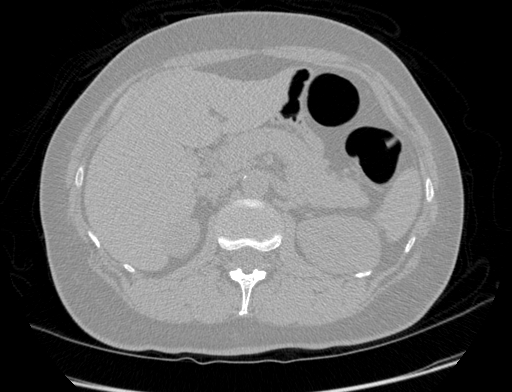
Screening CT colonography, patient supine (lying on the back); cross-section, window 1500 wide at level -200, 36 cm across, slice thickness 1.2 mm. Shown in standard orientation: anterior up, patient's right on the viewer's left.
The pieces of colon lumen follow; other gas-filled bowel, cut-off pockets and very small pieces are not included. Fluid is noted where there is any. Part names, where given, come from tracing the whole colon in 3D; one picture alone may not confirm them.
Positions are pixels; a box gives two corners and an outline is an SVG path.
Height: about 11 cm above the top of the iliac crests. Colon lumen: 2 pieces.
Transverse colon near the left colic (splenic) flexure, on the patient's left, at x1=308 y1=74 x2=358 y2=125: 3.4 cm wide. Descending colon near the left colic (splenic) flexure, on the patient's left, at outline M364 127L390 133L391 136L383 140L387 149L397 142L400 145L393 172L385 181L372 180L363 170L359 156L350 155L346 150L349 135Z: 2.3 cm wide.